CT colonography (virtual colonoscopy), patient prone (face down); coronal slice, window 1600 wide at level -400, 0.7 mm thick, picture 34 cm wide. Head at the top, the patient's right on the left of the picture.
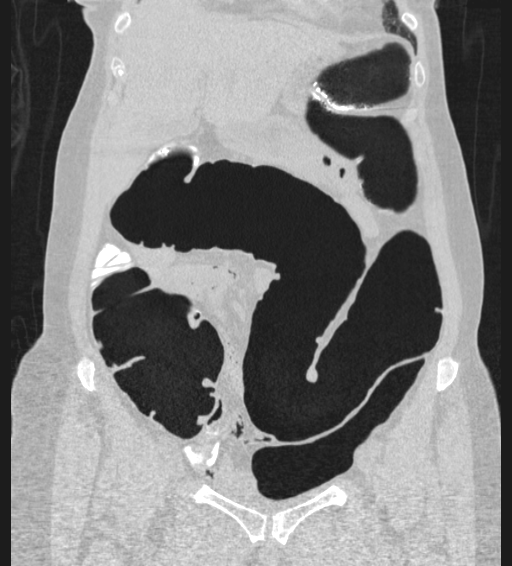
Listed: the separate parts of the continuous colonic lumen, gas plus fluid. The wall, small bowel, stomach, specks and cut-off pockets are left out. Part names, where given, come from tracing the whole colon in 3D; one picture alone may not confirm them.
In pixels: boxes by their left, top, right and bottom edges, outlines as x,y pairs in turn, points as (x, y).
The open lumen of the colon shows in 4 places.
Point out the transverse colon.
Across the midline, outline (173,141,196,150,196,163,186,154,191,167,185,184,201,165,220,160,274,167,316,187,356,225,364,267,314,338,304,375,308,382,318,380,322,351,348,319,381,249,402,231,428,244,436,274,441,306,433,311,441,319,432,347,390,364,363,399,326,430,281,440,259,429,245,404,243,364,258,301,281,278,276,263,241,248,180,251,163,241,149,247,125,238,111,220,117,199,159,160,150,159,159,147), 6.0 cm wide, a little fluid, about 160 HU, fluid at (l=150, t=145, r=196, b=159); on the patient's left, outline (385,45,399,47,407,57,410,84,406,92,367,109,333,111,392,117,402,128,409,142,416,182,411,202,399,210,381,210,368,202,361,190,360,160,327,143,312,130,307,119,308,103,314,100,315,80,323,71), 3.7 cm wide, a trace of fluid.
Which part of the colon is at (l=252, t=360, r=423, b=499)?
Sigmoid colon near the descending colon, 3.4 cm wide, gas-filled, no fluid.
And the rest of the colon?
Stretch from the ascending colon to the cecum, on the patient's right, outline (107,243,127,253,134,265,117,274,139,268,147,275,149,283,136,293,182,295,196,309,185,313,189,328,205,320,222,346,215,380,204,376,200,382,213,389,208,393,213,405,196,416,200,429,190,437,168,430,154,418,154,408,148,414,139,410,116,380,117,371,144,355,108,366,101,353,104,345,93,320,104,310,94,309,92,300,101,284,93,285,91,275), 4.4 cm wide, fluid fills about 5%, tagged bright, near 830 HU, fluid at (l=91, t=243, r=134, b=285).